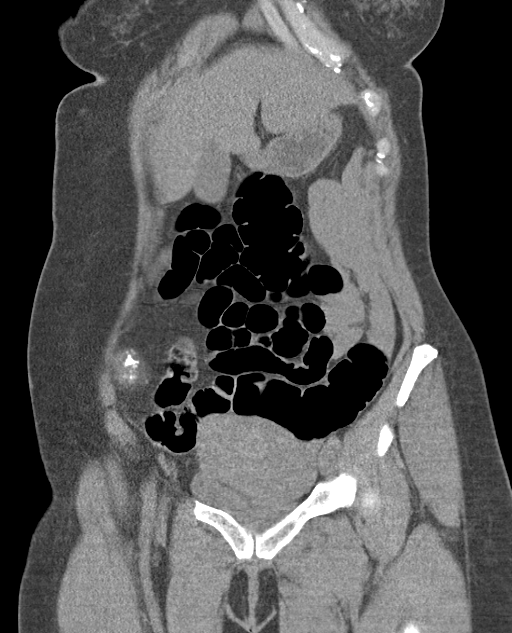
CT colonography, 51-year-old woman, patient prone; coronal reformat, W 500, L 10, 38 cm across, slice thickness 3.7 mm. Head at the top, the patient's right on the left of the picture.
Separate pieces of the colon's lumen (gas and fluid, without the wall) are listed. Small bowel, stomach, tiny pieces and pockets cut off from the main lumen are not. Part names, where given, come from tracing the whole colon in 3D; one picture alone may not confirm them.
Positions are pixels; a box gives two corners and an outline is an SVG path.
3 separate pieces of colon lumen.
1. Cecum, on the patient's right: x1=118 y1=349 x2=145 y2=385; 1.8 cm wide; fluid-filled, almost no gas.
2. Transverse colon, near the midline: x1=233 y1=176 x2=302 y2=289; 3.2 cm wide; a trace of fluid.
3. Sigmoid colon, on the patient's left: outline M362 345L380 354L385 374L351 420L326 434L298 436L274 418L234 409L240 376H261L248 382L257 390L256 404L273 382L297 388L298 397L303 399L308 389L331 385L330 373L344 360L353 364L350 350Z; 3.4 cm wide; almost all gas.